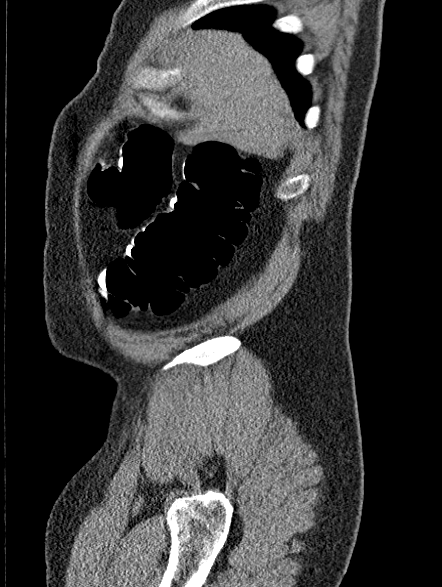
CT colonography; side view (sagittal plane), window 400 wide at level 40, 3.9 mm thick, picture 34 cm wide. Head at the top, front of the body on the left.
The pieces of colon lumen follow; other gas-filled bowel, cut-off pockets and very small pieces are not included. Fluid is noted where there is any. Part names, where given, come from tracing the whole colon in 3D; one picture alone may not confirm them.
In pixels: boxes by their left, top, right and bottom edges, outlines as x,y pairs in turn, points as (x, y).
The fluid lies against the front wall of the bowel, so the patient is prone.
The plane lies 14 cm right of the midline. 4 separate pieces of colon lumen.
1. Transverse colon running into the right colic (hepatic) flexure: outline (145,125,162,132,171,142,169,181,152,209,137,222,126,225,121,209,93,200,89,183,97,169,103,172,115,168,119,174,123,171,119,161,124,157,124,146,131,135); 3.7 cm wide; under 5% fluid, tagged (680 HU), up to 4 mm deep, fluid at (l=119, t=158, r=123, b=167).
2. Ascending colon near the cecum: outline (214,142,234,153,242,174,259,180,251,208,234,200,234,210,248,213,246,220,237,219,245,227,242,239,234,243,216,234,232,248,230,257,221,263,213,254,215,264,205,263,214,273,196,286,176,273,186,290,175,286,181,298,167,309,104,292,99,278,118,259,140,278,127,258,139,261,127,247,160,215,176,210,170,202,181,184,203,191,199,181,187,178,186,161,209,161,195,151); 4.8 cm wide; a little fluid, tagged bright, near 860 HU, up to 9 mm deep, fluid at (l=170, t=197, r=179, b=208), (l=126, t=243, r=136, b=256) and (l=99, t=269, r=109, b=292).
3. Cecum: (l=111, t=299, r=128, b=314); 0.7 cm wide.
4. Ascending colon: (l=244, t=161, r=257, b=170); 0.6 cm wide.